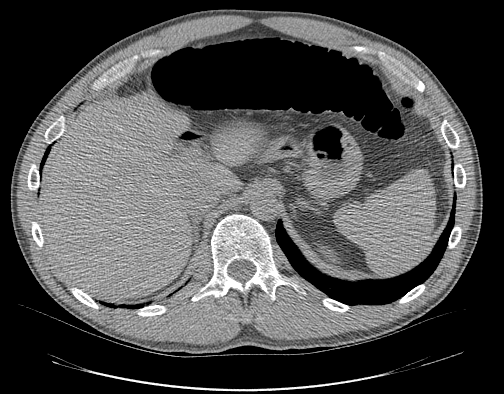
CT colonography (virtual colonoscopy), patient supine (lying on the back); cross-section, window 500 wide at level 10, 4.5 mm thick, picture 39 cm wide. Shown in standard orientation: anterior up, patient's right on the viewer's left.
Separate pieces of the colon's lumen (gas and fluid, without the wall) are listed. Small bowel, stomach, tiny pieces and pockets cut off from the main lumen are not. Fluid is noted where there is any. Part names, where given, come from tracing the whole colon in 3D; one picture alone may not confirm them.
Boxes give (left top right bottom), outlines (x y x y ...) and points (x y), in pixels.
Level: about 13 cm above the iliac crests. Colon lumen: 2 pieces.
1. Loop of colon, across the midline: outline (256 40 299 43 354 60 369 70 390 103 386 115 371 130 363 125 369 106 358 119 355 111 347 115 342 108 195 108 191 97 188 102 166 94 165 97 154 84 155 66 181 50 190 48 199 54 208 47); 5.3 cm wide.
2. Loop of colon, on the patient's left: outline (394 110 397 110 398 112 398 122 401 128 399 135 380 135 379 132 384 128 387 121 393 114); 1.2 cm wide.
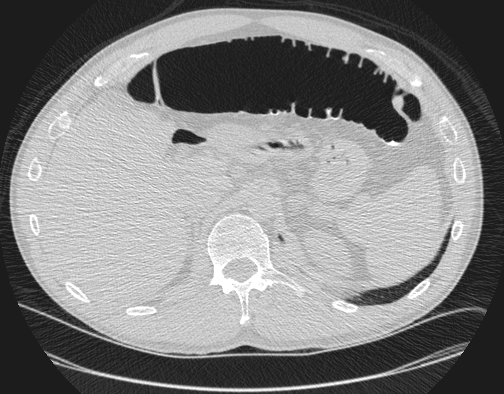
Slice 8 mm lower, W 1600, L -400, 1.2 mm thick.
The open lumen of the colon shows in 3 places.
1. Loop of colon, on the patient's right: (128 65 154 102); 1.8 cm wide.
2. Loop of colon, across the midline: outline (268 36 291 40 293 47 301 41 308 51 311 45 327 48 326 58 332 49 342 51 344 64 355 54 358 68 364 59 372 62 373 75 383 73 383 83 389 76 395 81 390 102 407 128 400 143 389 145 375 128 344 118 342 107 333 116 327 106 325 117 318 117 311 107 306 116 298 114 295 100 289 111 265 113 188 111 164 101 161 56); 5.6 cm wide; under 5% fluid, tagged (500 HU), up to 5 mm deep, fluid at (385 140 400 145).
3. Loop of colon, on the patient's left: (403 94 419 120); 1.2 cm wide.
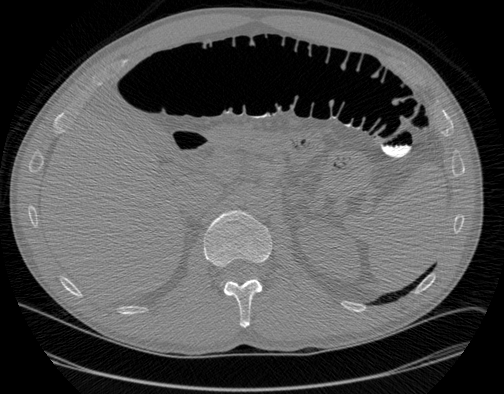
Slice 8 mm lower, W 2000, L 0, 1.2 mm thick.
Colon lumen: 3 pieces.
1. Loop of colon, across the midline: outline (263 34 281 37 282 47 286 37 295 40 295 53 299 42 306 42 309 57 312 45 326 47 326 64 331 48 345 51 342 71 351 53 360 54 356 72 365 54 375 58 380 64 369 76 377 78 383 67 381 84 388 70 396 76 411 94 394 96 390 103 412 99 412 113 399 114 396 128 382 136 385 122 370 134 380 116 363 130 366 117 356 126 353 117 343 122 338 117 345 101 334 115 333 98 327 118 312 115 313 101 307 116 297 115 297 94 286 110 275 102 275 111 248 114 244 103 240 113 229 106 219 114 195 116 171 114 163 106 142 109 119 90 120 80 157 52 192 43 206 49 227 38 235 47 240 36 255 47 254 37); 5.3 cm wide; gas, with bright residue at its wall.
2. Loop of colon, on the patient's left: outline (405 132 410 134 411 142 410 148 404 155 394 157 387 154 382 149 383 145 386 145 388 142 391 142 397 138 398 135); 1.5 cm wide; fluid fills about 65%, tagged (1020 HU), up to 12 mm deep, fluid at (382 143 410 157).
3. Loop of colon, on the patient's left: (413 106 427 126); 0.8 cm wide.